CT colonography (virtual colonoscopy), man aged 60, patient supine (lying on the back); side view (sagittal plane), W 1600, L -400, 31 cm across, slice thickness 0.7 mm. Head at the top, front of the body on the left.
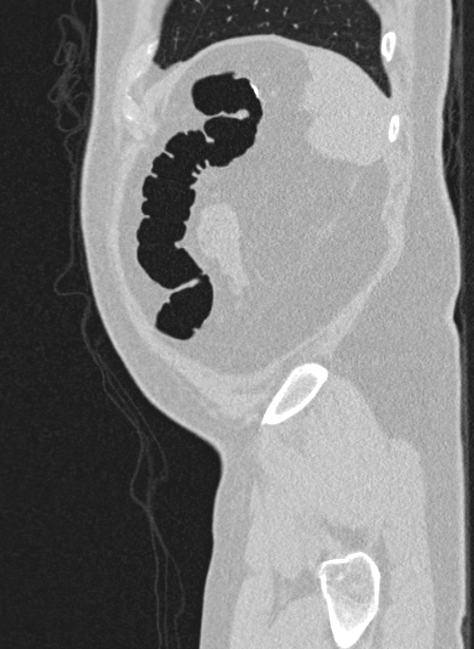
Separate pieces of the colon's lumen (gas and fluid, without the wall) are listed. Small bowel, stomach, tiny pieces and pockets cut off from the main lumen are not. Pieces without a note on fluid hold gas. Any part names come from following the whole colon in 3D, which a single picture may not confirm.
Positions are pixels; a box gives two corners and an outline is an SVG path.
The plane lies 12 cm left of the midline. One piece of colon lumen.
1. Colonic loop: outline M226 73L248 80L261 114L252 144L240 155L223 166L205 158L203 168L195 164L198 173L191 171L196 179L188 187L194 197L182 221L183 235L173 245L207 276L212 294L200 326L179 338L160 330L157 316L173 293L196 286L200 278L166 287L139 262L138 230L150 218L142 210L148 200L143 186L146 177L158 176L152 170L157 157H174L166 145L179 132L200 131L213 143L204 128L208 120L250 116L244 107L213 114L196 107L197 81Z; 2.9 cm wide; gas-filled; some tagged residue lies along the wall.